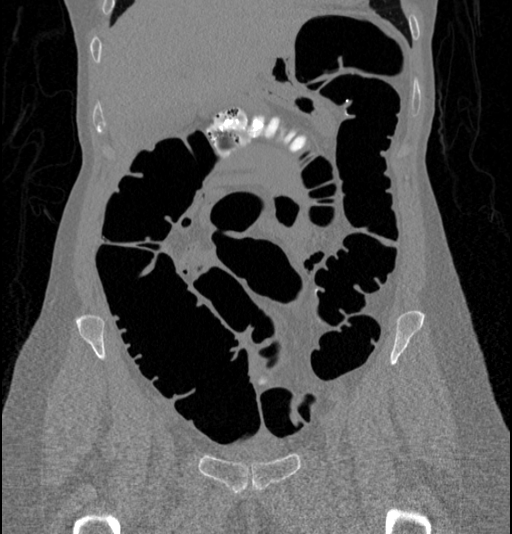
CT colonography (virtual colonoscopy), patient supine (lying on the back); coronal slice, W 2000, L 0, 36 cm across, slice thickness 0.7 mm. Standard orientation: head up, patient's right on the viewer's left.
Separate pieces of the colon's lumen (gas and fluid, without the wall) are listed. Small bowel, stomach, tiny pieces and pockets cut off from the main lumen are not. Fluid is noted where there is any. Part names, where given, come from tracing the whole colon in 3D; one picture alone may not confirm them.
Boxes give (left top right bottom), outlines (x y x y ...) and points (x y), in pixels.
Colon lumen: 14 pieces.
| Part | Side | Place | Width |
| --- | --- | --- | --- |
| stretch from the ascending colon to the cecum | on the patient's right | outline (102 245 152 253 138 278 155 268 159 254 167 255 175 273 195 296 195 306 207 307 231 332 237 344 229 348 233 352 229 360 234 361 241 350 246 353 246 375 255 394 259 418 254 433 246 432 227 443 213 440 175 407 176 401 196 391 194 386 168 398 154 385 157 375 150 379 143 374 135 361 143 355 139 352 132 357 128 351 131 344 122 337 127 329 118 327 116 322 120 318 110 309 99 275 96 256) | 5.7 cm |
| hepatic flexure running into the ascending colon | on the patient's right | outline (196 131 204 135 216 158 176 221 168 214 163 216 170 224 165 237 152 239 147 235 121 242 103 235 107 205 112 195 119 193 121 180 124 176 140 179 144 175 130 169 141 151 150 153 158 142 179 139 193 156 188 138) | 3.9 cm |
| sigmoid colon | near the midline | outline (212 268 226 272 238 282 250 300 269 319 273 331 270 336 255 342 252 337 255 327 250 322 243 330 234 329 221 316 212 301 199 292 194 282) | 2.4 cm |
| sigmoid colon | near the midline | outline (235 192 257 197 260 211 245 229 226 229 221 234 233 239 266 240 280 248 300 279 300 287 291 300 282 302 256 292 218 256 212 236 219 229 212 222 211 213 221 199) | 3.2 cm |
| sigmoid colon | near the midline | (261 344 275 357) | 0.7 cm |
| sigmoid colon | near the midline | outline (272 388 285 389 291 395 288 401 288 418 294 427 297 428 300 424 302 425 290 434 278 436 266 426 261 395) | 1.9 cm |
| splenic flexure running into the transverse colon | on the patient's left | (295 16 402 82) | 3.2 cm |
| sigmoid colon | on the patient's left | (299 395 312 420) | 0.7 cm |
| transverse colon | on the patient's left | (302 156 331 187) | 1.6 cm |
| transverse colon | on the patient's left | (309 184 335 197) | 0.7 cm |
| transverse colon | on the patient's left | (310 206 332 224) | 1.3 cm |
| sigmoid-descending junction | on the patient's left | outline (358 315 371 318 379 327 376 341 373 337 369 338 373 349 359 366 333 378 319 377 312 367 311 354 321 349 320 338 327 332 341 332 343 326 351 327 349 319) | 2.8 cm |
| transverse colon | on the patient's left | outline (355 233 369 236 384 247 394 248 393 268 386 273 383 283 377 276 372 278 378 287 372 292 353 284 352 287 363 295 364 304 358 311 349 313 339 308 343 318 331 325 319 314 318 291 324 293 326 290 316 284 315 276 318 270 329 269 326 264 329 257 338 260 339 250 349 251 343 241) | 2.8 cm |
| transverse colon | on the patient's left | outline (349 74 380 80 399 99 393 133 385 137 390 140 389 145 378 153 385 163 382 173 389 179 384 191 391 197 395 239 379 235 367 226 355 227 345 213 346 194 336 151 342 122 356 117 347 109 353 100 346 98 337 104 320 90 336 77) | 3.2 cm |